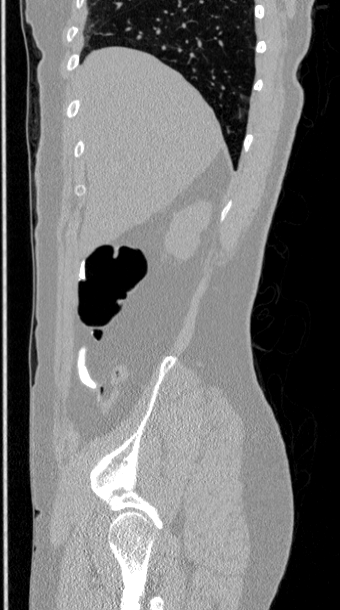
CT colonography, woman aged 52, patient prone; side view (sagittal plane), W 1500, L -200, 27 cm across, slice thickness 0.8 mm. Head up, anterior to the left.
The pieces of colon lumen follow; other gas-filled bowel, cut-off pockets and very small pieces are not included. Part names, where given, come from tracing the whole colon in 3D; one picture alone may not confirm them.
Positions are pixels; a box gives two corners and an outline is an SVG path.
The plane lies 9 cm right of the midline. One piece of colon lumen.
1. Right colic (hepatic) flexure running into the ascending colon: x1=78 y1=246 x2=146 y2=325; 3.3 cm wide; gas-filled; some tagged residue lies along the wall.